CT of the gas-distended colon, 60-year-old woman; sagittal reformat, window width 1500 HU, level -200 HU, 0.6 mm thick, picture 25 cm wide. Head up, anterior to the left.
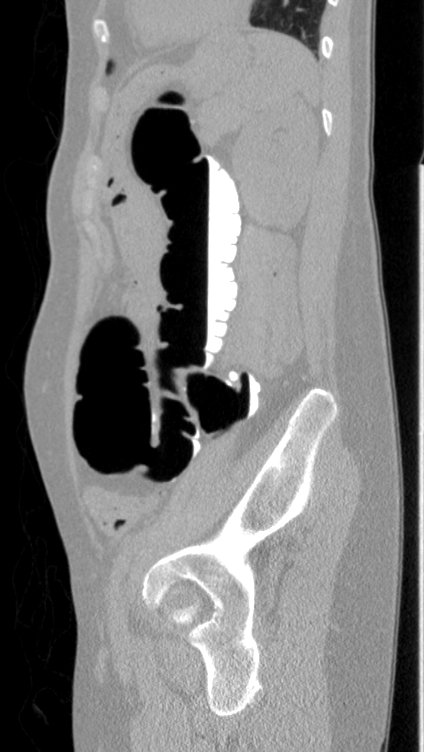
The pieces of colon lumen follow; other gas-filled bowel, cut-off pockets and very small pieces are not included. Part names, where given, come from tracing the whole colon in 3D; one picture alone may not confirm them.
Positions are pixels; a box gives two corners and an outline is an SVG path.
Patient supine: fluid settles along the posterior wall.
The plane lies 7 cm left of the midline. The open lumen of the colon shows in 4 places.
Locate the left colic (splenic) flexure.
x1=160 y1=93 x2=181 y2=103, 0.6 cm wide, gas only.
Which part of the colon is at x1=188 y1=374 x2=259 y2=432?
Junction of the sigmoid and descending colon, 2.4 cm wide, fluid fills about 15%, tagged (1190 HU), up to 8 mm deep, fluid at x1=246 y1=374 x2=259 y2=415.
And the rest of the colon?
Transverse colon, outline M109 318L126 319L137 333L133 348L142 355L143 365L138 367L147 380L141 384L147 390L149 410L155 415L150 423L149 446L157 448L161 444L165 399L178 401L187 414L182 416L183 420L198 431L199 448L194 458L168 480L148 476L150 467L145 463H135L118 472H101L90 465L77 446L74 412L83 398L77 389L81 352L91 330Z, 4.5 cm wide, under 5% fluid, tagged bright, near 550 HU, up to 8 mm deep, fluid at x1=187 y1=430 x2=199 y2=459.
Transverse colon near the left colic (splenic) flexure, outline M152 108L183 112L199 148L191 162L211 156L229 175L236 190L240 219L235 255L227 264L237 286L235 304L224 321L226 330L220 337L221 347L212 353L207 366H172L169 378L173 391L161 385L159 352L170 344L161 340V312L170 308L180 311L184 307L180 302H170L161 277V263L172 243L168 236L174 221L162 202L167 190L155 192L137 172L132 155L134 131L145 112Z, 4.1 cm wide, 30% of it is fluid, tagged (950 HU), up to 24 mm deep, fluid at x1=200 y1=156 x2=240 y2=366.